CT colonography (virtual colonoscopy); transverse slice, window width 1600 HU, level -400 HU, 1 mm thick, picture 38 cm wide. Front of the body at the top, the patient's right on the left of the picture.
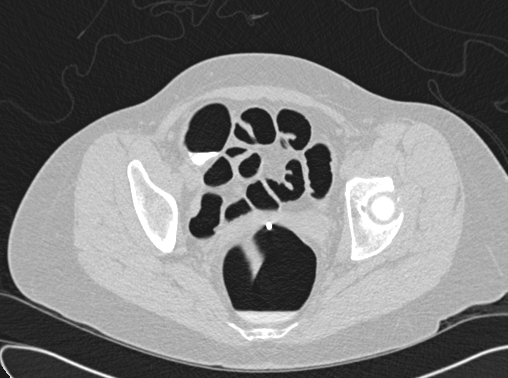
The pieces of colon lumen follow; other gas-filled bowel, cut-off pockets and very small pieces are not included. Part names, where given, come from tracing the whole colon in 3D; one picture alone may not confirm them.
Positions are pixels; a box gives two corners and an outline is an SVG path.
Patient supine (lying on the back): fluid settles along the back wall.
Level: about 12 cm below the top of the iliac crests. Colon lumen: 3 pieces.
1. Cecum, on the patient's right: x1=185 y1=104 x2=230 y2=164; 2.9 cm wide; 15% of it is fluid, tagged bright, near 1150 HU, up to 11 mm deep, fluid at x1=189 y1=150 x2=218 y2=164.
2. Rectum near the sigmoid colon, near the midline: x1=223 y1=225 x2=315 y2=323; 4.1 cm wide; fluid fills about 10%, contrast-tagged, about 230 HU, up to 11 mm deep, fluid at x1=235 y1=309 x2=298 y2=323.
3. Sigmoid colon, on the patient's left: x1=305 y1=144 x2=331 y2=197; 1.7 cm wide; filled with gas.